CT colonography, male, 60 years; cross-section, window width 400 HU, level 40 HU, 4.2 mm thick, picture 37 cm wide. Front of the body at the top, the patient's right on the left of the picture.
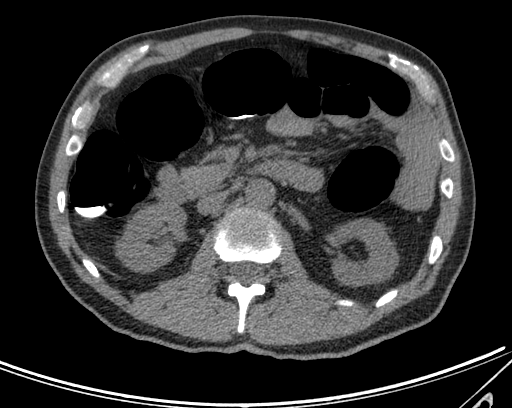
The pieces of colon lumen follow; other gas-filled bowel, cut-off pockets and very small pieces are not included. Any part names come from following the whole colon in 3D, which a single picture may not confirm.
Positions are pixels; a box gives two corners and an outline is an SVG path.
Patient supine: fluid settles along the posterior wall.
Height: about 10 cm above the iliac crests. Colon lumen: 4 pieces.
1. Colonic loop, on the patient's right: outline M89 140L96 141L97 146L122 145L125 149L123 182L128 193L134 195L144 187L143 192L129 203L104 198L101 202L104 208L92 216L82 214L75 208L71 192L79 158Z; 3.4 cm wide; fluid fills about 10%, tagged bright, near 1010 HU, up to 10 mm deep, fluid at x1=75 y1=203 x2=104 y2=216.
2. Colonic loop, on the patient's right: x1=117 y1=76 x2=201 y2=159; 4.2 cm wide; no fluid.
3. Colonic loop, near the midline: x1=204 y1=50 x2=290 y2=118; 4.2 cm wide; under 5% fluid, tagged (280 HU), up to 5 mm deep, fluid at x1=235 y1=112 x2=252 y2=118.
4. Colonic loop, on the patient's left: x1=330 y1=149 x2=395 y2=209; 3.7 cm wide; filled with gas.